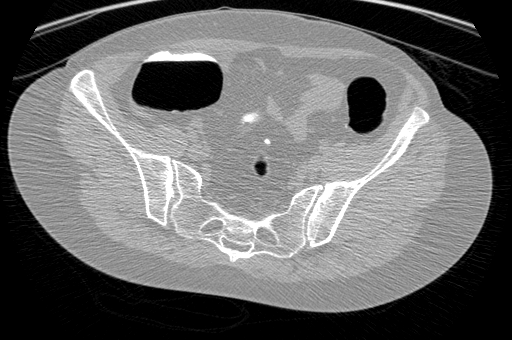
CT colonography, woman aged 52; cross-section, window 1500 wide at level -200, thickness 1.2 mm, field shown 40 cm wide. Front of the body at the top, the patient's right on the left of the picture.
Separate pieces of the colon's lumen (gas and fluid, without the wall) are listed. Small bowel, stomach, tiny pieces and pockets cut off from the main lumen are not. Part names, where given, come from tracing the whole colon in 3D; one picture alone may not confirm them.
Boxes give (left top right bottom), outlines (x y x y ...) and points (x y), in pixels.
Position: prone, as the fluid layers on the front side.
Height: about 7 cm below the iliac crests. The open lumen of the colon shows in 2 places.
Cecum, on the patient's right, at (132 52 222 110): 4.4 cm wide, about 15% fluid, tagged (1210 HU), up to 9 mm deep, fluid at (145 52 215 63). Sigmoid colon near the descending colon, on the patient's left, at (348 78 385 132): 2.9 cm wide, gas-filled, no fluid.
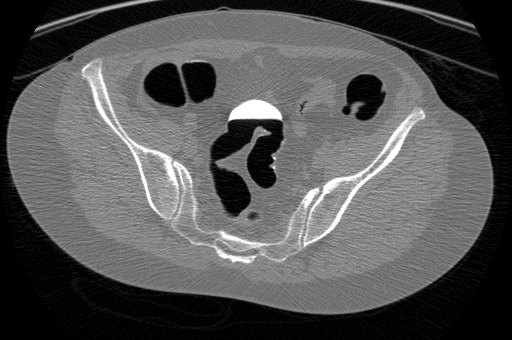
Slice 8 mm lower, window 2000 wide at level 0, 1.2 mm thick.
5 separate pieces of colon lumen.
Cecum, on the patient's right, at (144 63 184 106): 2.6 cm wide, gas only. Cecum, on the patient's right, at (182 59 215 101): 2.3 cm wide, gas only. Sigmoid colon, near the midline, at outline (253 99 269 103 281 117 282 138 279 146 269 155 272 162 267 166 272 169 275 179 267 187 259 185 252 178 247 160 257 140 271 135 270 130 258 124 252 130 249 141 235 151 214 160 211 152 215 141 229 131 232 110): 2.2 cm wide, about 30% fluid, tagged bright, near 1710 HU, up to 18 mm deep, fluid at (229 99 281 121). Sigmoid colon, near the midline, at outline (212 167 214 168 216 167 219 170 224 169 222 170 236 173 245 184 247 191 249 193 249 202 239 212 236 212 234 214 236 215 234 215 233 212 229 212 226 209 222 201 223 199 218 194 217 192 218 190 215 184 216 179 214 177 215 175 213 172 215 170 211 169): 2.2 cm wide, no fluid. Sigmoid colon near the descending colon, on the patient's left, at (347 75 384 119): 2.0 cm wide, gas only.
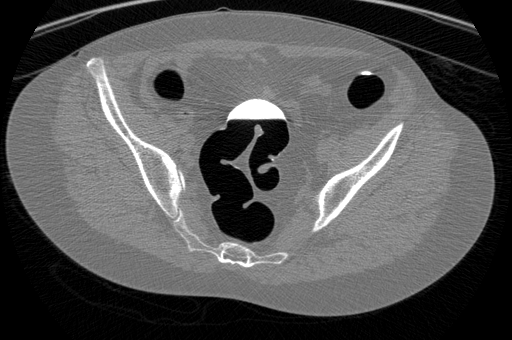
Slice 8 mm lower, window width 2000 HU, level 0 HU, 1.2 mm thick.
The open lumen of the colon shows in 3 places.
Cecum, on the patient's right, at (155 71 183 98): 2.0 cm wide, filled with gas. Sigmoid colon near the rectum, near the midline, at outline (249 99 266 100 279 108 288 135 283 148 276 154 269 153 266 157 270 161 256 168 258 174 271 168 277 170 278 180 270 189 256 185 249 162 258 138 265 133 258 119 253 120 253 135 239 154 233 159 219 160 220 164 239 170 251 187 252 196 241 207 246 209 258 202 272 214 273 224 267 235 251 241 220 228 212 204 221 196 210 192 199 162 207 139 225 130 230 112): 2.6 cm wide, fluid fills about 15%, tagged bright, near 1660 HU, up to 19 mm deep, fluid at (228 99 284 122). Sigmoid colon, on the patient's left, at (348 76 383 107): 2.2 cm wide, gas, with bright residue at its wall.